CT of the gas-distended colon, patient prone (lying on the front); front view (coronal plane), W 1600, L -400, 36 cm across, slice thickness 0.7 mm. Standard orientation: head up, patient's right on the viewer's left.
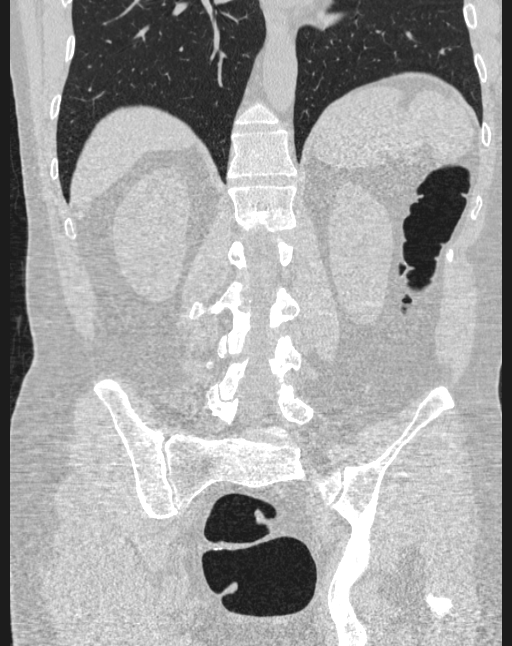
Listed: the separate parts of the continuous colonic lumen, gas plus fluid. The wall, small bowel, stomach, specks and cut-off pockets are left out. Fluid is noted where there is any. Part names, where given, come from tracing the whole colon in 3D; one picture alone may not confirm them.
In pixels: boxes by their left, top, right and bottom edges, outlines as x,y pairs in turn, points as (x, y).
3 separate pieces of colon lumen.
1. Rectum, across the midline: (l=202, t=538, r=315, b=615); 5.2 cm wide.
2. Colon, near the midline: (l=205, t=494, r=275, b=542); 3.0 cm wide.
3. Colon, on the patient's left: outline (447,167,461,167,467,171,467,192,459,193,465,203,449,238,438,243,440,247,433,257,434,269,429,282,421,287,412,286,407,275,415,268,404,257,407,241,404,221,411,214,411,205,424,196,418,193,418,188,432,172); 3.1 cm wide.